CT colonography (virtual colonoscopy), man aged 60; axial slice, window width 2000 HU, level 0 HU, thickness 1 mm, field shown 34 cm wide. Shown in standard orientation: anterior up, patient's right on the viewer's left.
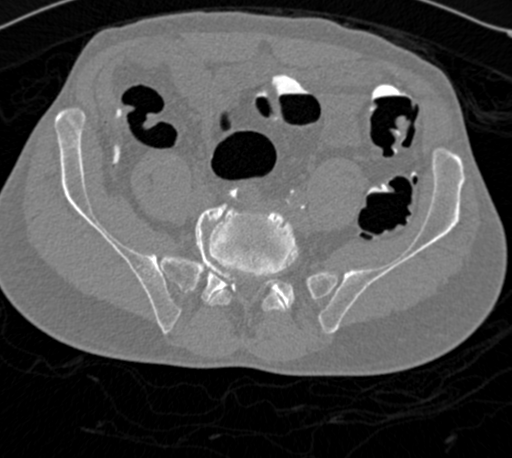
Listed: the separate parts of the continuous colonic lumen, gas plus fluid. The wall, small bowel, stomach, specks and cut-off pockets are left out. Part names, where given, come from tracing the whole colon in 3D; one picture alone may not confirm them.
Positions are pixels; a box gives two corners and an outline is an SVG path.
Position: prone (face down), as the fluid layers on the front side.
The slice lies about 4 cm below the top of the iliac crests. 5 separate pieces of colon lumen.
1. Sigmoid colon, near the midline: x1=212 y1=132 x2=275 y2=178; 3.0 cm wide; gas-filled, no fluid.
2. Sigmoid colon, near the midline: x1=257 y1=91 x2=269 y2=115; 0.7 cm wide; 25% of it is fluid, contrast-tagged, about 520 HU, up to 5 mm deep, fluid at x1=257 y1=91 x2=267 y2=98.
3. Sigmoid colon, on the patient's left: x1=278 y1=76 x2=319 y2=123; 2.2 cm wide; about 30% fluid, tagged (980 HU), up to 14 mm deep, fluid at x1=278 y1=76 x2=310 y2=96.
4. Sigmoid-descending junction, on the patient's left: x1=359 y1=177 x2=410 y2=233; 2.4 cm wide; 5% of it is fluid, contrast-tagged, about 710 HU, up to 7 mm deep, fluid at x1=368 y1=185 x2=388 y2=195.
5. Sigmoid colon, on the patient's left: outline M381 85L392 86L404 93L409 100L410 108L412 110L417 108L412 122L413 133L407 146L402 144L412 122L405 114L397 115L393 120L395 127L388 128L393 137L389 147L392 151L390 155H384L383 147L376 144L371 136V118L378 107L373 98V91Z; 1.8 cm wide; fluid fills about 20%, tagged bright, near 1110 HU, up to 11 mm deep, fluid at x1=373 y1=85 x2=405 y2=100.